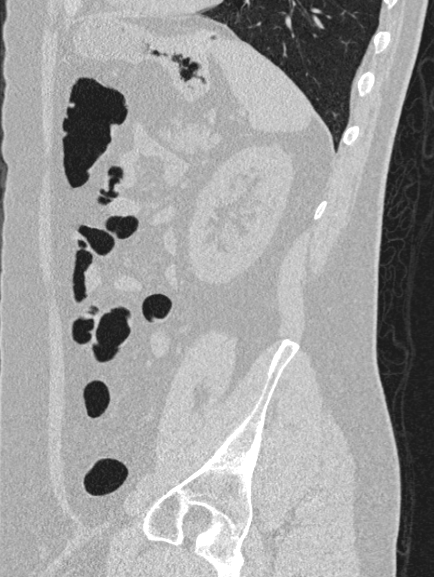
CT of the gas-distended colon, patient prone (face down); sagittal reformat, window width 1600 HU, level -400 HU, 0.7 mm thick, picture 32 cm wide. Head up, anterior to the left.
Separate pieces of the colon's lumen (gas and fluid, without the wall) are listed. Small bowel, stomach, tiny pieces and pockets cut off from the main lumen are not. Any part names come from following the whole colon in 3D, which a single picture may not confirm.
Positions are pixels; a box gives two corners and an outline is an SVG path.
The plane lies 7 cm left of the midline. Colon lumen: 4 pieces.
1. Transverse colon: outline M83 78L92 79L103 88L122 95L126 114L120 123L108 125L109 142L85 170V182L72 186L65 171L63 139L68 132L63 123L68 118V108L76 104L70 101L73 86Z; 3.1 cm wide; filled with gas.
2. Sigmoid colon: x1=84 y1=381 x2=108 y2=416; 1.8 cm wide; filled with gas.
3. Sigmoid colon: x1=84 y1=459 x2=127 y2=494; 2.4 cm wide; no fluid.
4. Sigmoid colon: outline M114 309H124L128 311L124 317L129 332L116 346L117 349L112 357L101 361L97 359L93 349L94 346L99 345L97 330L103 316Z; 2.1 cm wide; filled with gas.